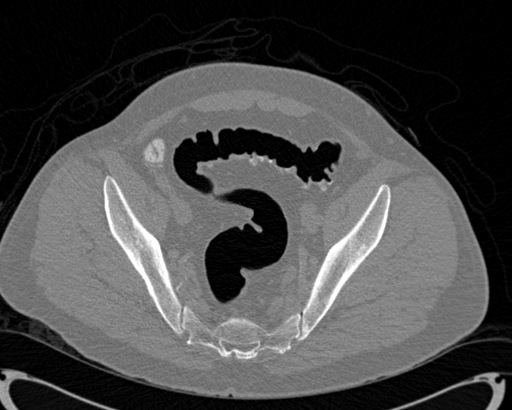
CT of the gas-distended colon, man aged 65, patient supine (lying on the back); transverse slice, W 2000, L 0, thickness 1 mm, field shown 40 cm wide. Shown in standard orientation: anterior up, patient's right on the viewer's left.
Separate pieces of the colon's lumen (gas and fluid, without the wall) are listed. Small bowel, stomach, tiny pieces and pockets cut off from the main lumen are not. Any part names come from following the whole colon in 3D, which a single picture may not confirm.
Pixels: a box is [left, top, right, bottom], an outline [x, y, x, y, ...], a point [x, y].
The slice lies about 10 cm below the iliac crests. The open lumen of the colon shows in 2 places.
1. Sigmoid colon, across the midline: outline [239, 128, 279, 137, 302, 153, 308, 148, 314, 153, 324, 142, 338, 144, 337, 159, 329, 165, 331, 171, 327, 166, 322, 170, 329, 180, 324, 177, 313, 180, 309, 175, 305, 181, 298, 175, 295, 164, 281, 166, 275, 157, 254, 150, 231, 152, 227, 158, 198, 160, 194, 171, 207, 179, 210, 190, 200, 190, 181, 178, 174, 156, 184, 140, 196, 143, 196, 135, 207, 130, 217, 146, 222, 130]; 1.8 cm wide; gas, with bright residue at its wall.
2. Sigmoid colon near the rectum, near the midline: outline [243, 189, 262, 192, 278, 205, 286, 223, 286, 243, 276, 261, 257, 268, 241, 266, 243, 285, 235, 296, 222, 301, 213, 292, 207, 274, 206, 251, 211, 241, 235, 227, 242, 231, 246, 224, 258, 234, 263, 231, 252, 220, 251, 207, 225, 197]; 3.1 cm wide; filled with gas.